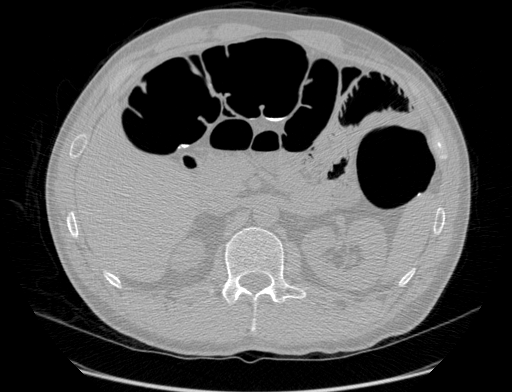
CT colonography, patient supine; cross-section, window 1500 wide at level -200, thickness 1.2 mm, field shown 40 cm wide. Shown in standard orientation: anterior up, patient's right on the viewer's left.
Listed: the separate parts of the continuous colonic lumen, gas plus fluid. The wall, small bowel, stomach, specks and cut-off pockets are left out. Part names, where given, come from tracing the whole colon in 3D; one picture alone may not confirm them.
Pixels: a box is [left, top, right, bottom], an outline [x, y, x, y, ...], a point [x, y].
Level: about 11 cm above the top of the iliac crests. Colon lumen: 4 pieces.
1. Ascending colon near the hepatic flexure, on the patient's right: [122, 58, 220, 153]; 4.5 cm wide; gas, with bright residue at its wall.
2. Hepatic flexure, on the patient's right: [190, 56, 204, 76]; 0.5 cm wide; gas-filled, no fluid.
3. Transverse colon running into the hepatic flexure, across the midline: [202, 38, 307, 120]; 5.1 cm wide; filled with gas.
4. Descending colon, on the patient's left: [357, 126, 434, 208]; 5.7 cm wide; no fluid.